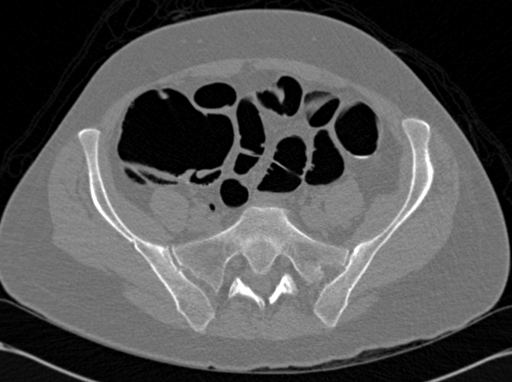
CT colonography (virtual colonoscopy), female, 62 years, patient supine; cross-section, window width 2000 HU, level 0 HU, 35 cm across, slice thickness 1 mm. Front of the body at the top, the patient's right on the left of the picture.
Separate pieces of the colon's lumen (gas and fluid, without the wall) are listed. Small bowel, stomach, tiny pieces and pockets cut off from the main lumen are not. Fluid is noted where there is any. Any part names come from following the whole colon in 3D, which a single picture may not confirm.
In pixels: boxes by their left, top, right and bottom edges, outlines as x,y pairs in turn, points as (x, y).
Height: about 5 cm below the top of the iliac crests. The open lumen of the colon shows in 4 places.
1. Cecum near the ascending colon, on the patient's right: (l=118, t=89, r=233, b=175); 4.8 cm wide.
2. Upper cecum or lowest ascending colon, on the patient's right: (l=125, t=170, r=146, b=183); 0.5 cm wide.
3. Cecum, on the patient's right: (l=191, t=171, r=220, b=183); 0.5 cm wide.
4. Sigmoid colon, on the patient's left: (l=335, t=103, r=377, b=154); 2.7 cm wide; gas, with bright residue at its wall.
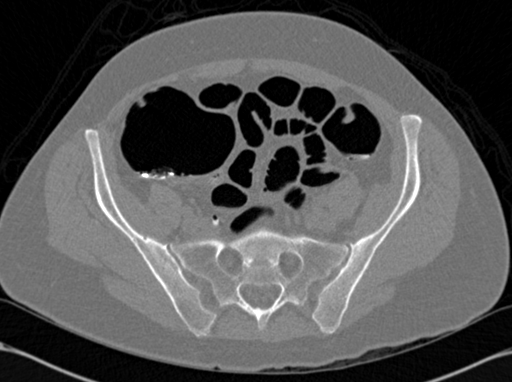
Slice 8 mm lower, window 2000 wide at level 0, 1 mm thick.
3 separate pieces of colon lumen.
1. Cecum, on the patient's right: (l=121, t=87, r=234, b=178); 4.8 cm wide; a little fluid, tagged (560 HU), up to 5 mm deep, fluid at (l=140, t=171, r=156, b=177).
2. Sigmoid colon, near the midline: outline (252,208,258,208,261,209,261,211,256,217,241,229,237,231,234,230,231,227,233,221,244,212); 0.8 cm wide.
3. Sigmoid colon, on the patient's left: (l=322, t=104, r=379, b=153); 2.3 cm wide.
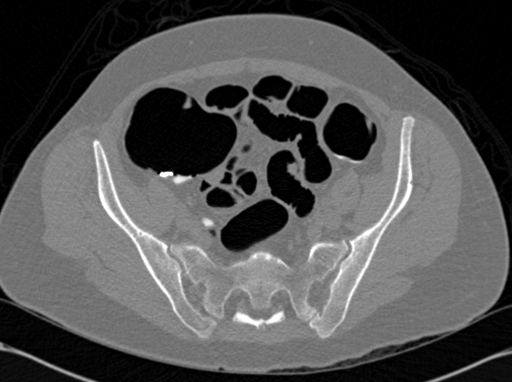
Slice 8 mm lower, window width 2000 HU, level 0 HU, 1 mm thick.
Colon lumen: 3 pieces.
1. Cecum, on the patient's right: (l=125, t=88, r=235, b=182); 4.7 cm wide; a little fluid, contrast-tagged, about 800 HU, fluid at (l=159, t=170, r=191, b=182).
2. Sigmoid colon, near the midline: outline (264,200,272,200,285,209,287,213,285,223,276,231,253,241,247,247,236,249,225,246,221,238,222,229,241,212); 2.3 cm wide.
3. Sigmoid colon, on the patient's left: (l=324, t=103, r=375, b=163); 2.9 cm wide; 5% of it is fluid, tagged (370 HU), fluid at (l=336, t=153, r=357, b=162).